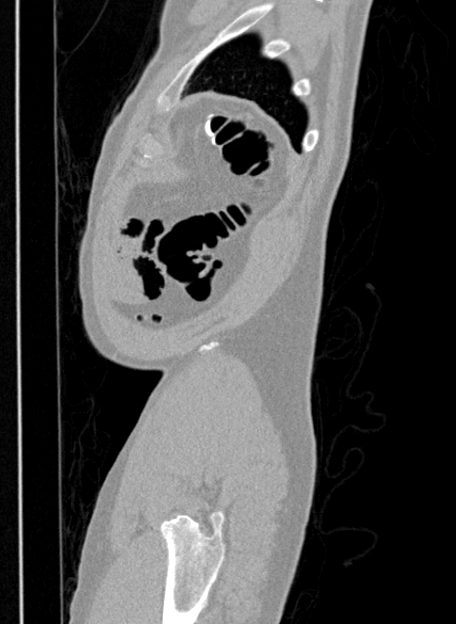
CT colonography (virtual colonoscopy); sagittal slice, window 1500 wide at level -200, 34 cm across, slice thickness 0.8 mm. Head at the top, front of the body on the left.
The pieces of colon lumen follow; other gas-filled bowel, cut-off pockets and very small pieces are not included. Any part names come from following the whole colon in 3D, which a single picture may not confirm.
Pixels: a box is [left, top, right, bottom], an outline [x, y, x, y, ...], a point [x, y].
The fluid lies against the front wall of the bowel, so the patient is prone (face down).
The plane lies 15 cm left of the midline. The open lumen of the colon shows in 5 places.
| Part | Place | Width | Content |
| --- | --- | --- | --- |
| descending colon | outline [208, 213, 216, 215, 227, 235, 216, 235, 213, 246, 208, 246, 204, 241, 201, 249, 185, 252, 188, 257, 196, 256, 191, 259, 196, 265, 204, 263, 204, 267, 197, 273, 198, 278, 208, 274, 214, 261, 220, 261, 221, 265, 214, 268, 209, 277, 206, 298, 197, 300, 186, 288, 190, 282, 180, 281, 167, 271, 167, 265, 159, 258, 158, 250, 160, 241, 175, 225, 196, 215, 204, 217] | 2.3 cm | gas-filled, no fluid |
| splenic flexure | outline [209, 115, 211, 115, 211, 118, 218, 116, 225, 118, 223, 123, 214, 131, 215, 132, 219, 132, 229, 123, 240, 123, 243, 126, 243, 129, 238, 131, 222, 143, 213, 144, 211, 137, 205, 131, 205, 124] | 1.0 cm | 25% of it is fluid, tagged bright, near 690 HU, fluid at [205, 115, 218, 144] |
| descending colon running into the splenic flexure | outline [247, 130, 257, 133, 258, 139, 263, 135, 264, 141, 267, 144, 265, 150, 266, 158, 264, 160, 268, 163, 267, 166, 253, 175, 250, 173, 261, 163, 260, 160, 250, 165, 243, 173, 238, 174, 233, 172, 231, 168, 232, 163, 224, 157, 223, 150, 218, 146, 226, 145, 242, 137] | 2.2 cm | a trace of fluid |
| descending colon | [220, 211, 234, 228] | 0.4 cm | gas only |
| descending colon | [228, 206, 244, 224] | 0.7 cm | gas-filled, no fluid |